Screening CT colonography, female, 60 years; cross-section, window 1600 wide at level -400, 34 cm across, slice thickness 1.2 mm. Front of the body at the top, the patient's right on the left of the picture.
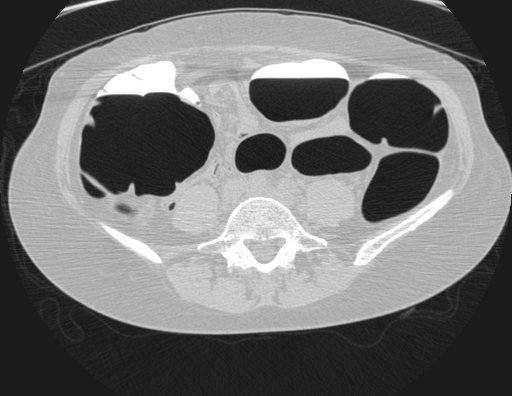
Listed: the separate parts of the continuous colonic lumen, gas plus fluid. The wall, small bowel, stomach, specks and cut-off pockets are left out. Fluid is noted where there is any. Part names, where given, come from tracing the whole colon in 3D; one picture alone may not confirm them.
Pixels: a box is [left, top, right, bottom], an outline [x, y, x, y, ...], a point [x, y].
The fluid lies against the anterior wall of the bowel, so the patient is prone (lying on the front).
Level: about 1 cm below the top of the iliac crests. Colon lumen: 7 pieces.
| Part | Side | Place | Width | Content |
| --- | --- | --- | --- | --- |
| stretch from the ascending colon to the cecum | on the patient's right | [80, 61, 213, 195] | 6.9 cm | 15% of it is fluid, tagged bright, near 910 HU, fluid at [97, 61, 194, 105] |
| ascending colon | on the patient's right | [82, 176, 103, 196] | 0.5 cm | gas |
| sigmoid colon | near the midline | [236, 134, 285, 171] | 2.4 cm | gas |
| transverse colon | on the patient's left | [250, 59, 347, 120] | 3.9 cm | fluid fills about 30%, tagged bright, near 640 HU, up to 15 mm deep, fluid at [252, 59, 347, 80] |
| sigmoid colon | on the patient's left | [292, 136, 370, 174] | 2.4 cm | gas |
| transverse colon | on the patient's left | [348, 73, 447, 151] | 4.3 cm | about 5% fluid, tagged bright, near 460 HU, up to 5 mm deep, fluid at [369, 73, 408, 80] |
| descending colon near the sigmoid colon | on the patient's left | [362, 152, 438, 220] | 3.7 cm | gas |